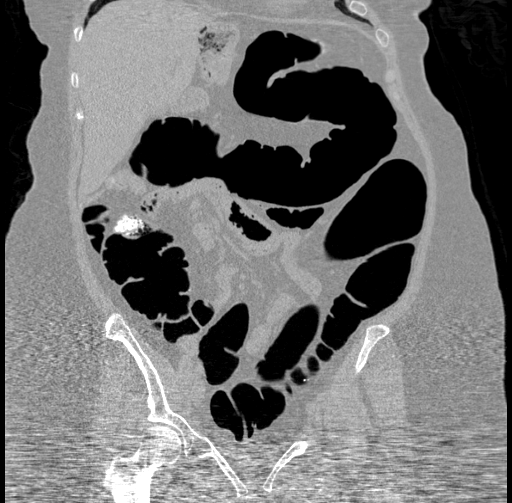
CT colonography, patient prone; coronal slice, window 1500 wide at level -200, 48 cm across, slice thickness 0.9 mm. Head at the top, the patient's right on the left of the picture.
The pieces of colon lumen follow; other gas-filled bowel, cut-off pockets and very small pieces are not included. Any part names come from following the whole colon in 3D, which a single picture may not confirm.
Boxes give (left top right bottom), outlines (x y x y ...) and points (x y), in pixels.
The open lumen of the colon shows in 11 places.
1. Colon, on the patient's right: (103 217 188 318); 3.7 cm wide; about 10% fluid, contrast-tagged, about 580 HU, fluid at (115 218 158 234).
2. Colon, across the midline: outline (270 31 285 38 293 34 319 51 305 60 294 57 265 87 294 71 360 71 380 87 395 113 389 152 336 197 318 204 244 198 221 178 207 175 175 186 155 184 142 162 137 174 130 159 156 120 163 125 167 118 184 118 192 126 194 120 207 126 218 135 219 158 247 140 260 149 288 146 301 157 301 169 311 162 314 144 331 140 333 129 346 128 308 113 293 121 240 106 235 77 248 46); 5.6 cm wide; no fluid.
3. Colon, near the midline: outline (237 304 246 306 248 317 242 344 236 351 227 346 222 347 226 353 238 359 237 364 225 380 211 383 207 379 204 362 199 356 200 341 209 329); 2.8 cm wide; gas only.
4. Colon, near the midline: outline (219 390 225 393 231 406 237 415 241 417 241 439 236 439 233 431 228 427 218 425 214 420 210 407 211 399); 2.1 cm wide; no fluid.
5. Colon, near the midline: outline (241 383 250 385 258 392 262 400 264 396 261 390 264 387 280 393 284 400 282 411 276 413 276 417 268 425 258 428 257 424 253 420 251 421 252 432 249 437 244 415 238 410 232 396 234 388); 2.3 cm wide; gas only.
6. Colon, on the patient's left: outline (308 306 314 307 317 312 316 329 312 339 297 361 290 368 286 368 280 378 265 379 258 372 258 363 266 359 265 355 269 348 290 318); 2.7 cm wide; filled with gas.
7. Colon, on the patient's left: (291 371 304 383); 0.9 cm wide; gas only.
8. Colon, on the patient's left: (309 358 317 370); 0.7 cm wide; gas-filled, no fluid.
9. Colon, on the patient's left: (316 344 331 359); 1.1 cm wide; filled with gas.
10. Colon, on the patient's left: outline (404 243 411 244 413 251 405 285 399 295 375 314 360 319 341 346 336 349 329 346 321 336 327 316 335 317 331 312 334 300 344 294 353 304 368 307 346 290 353 273 374 255); 4.4 cm wide; no fluid.
11. Colon, on the patient's left: outline (396 159 411 163 424 181 420 229 363 255 346 259 331 256 325 242 335 218 377 169); 6.3 cm wide; filled with gas.